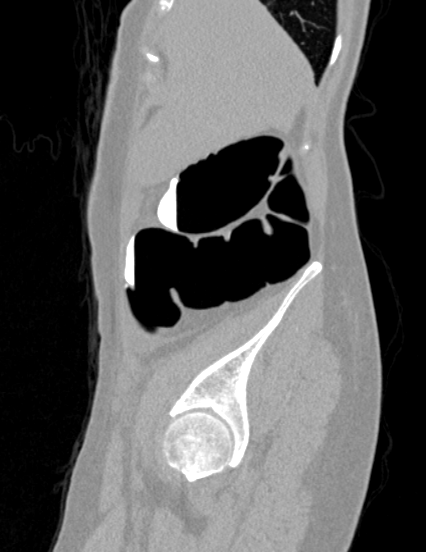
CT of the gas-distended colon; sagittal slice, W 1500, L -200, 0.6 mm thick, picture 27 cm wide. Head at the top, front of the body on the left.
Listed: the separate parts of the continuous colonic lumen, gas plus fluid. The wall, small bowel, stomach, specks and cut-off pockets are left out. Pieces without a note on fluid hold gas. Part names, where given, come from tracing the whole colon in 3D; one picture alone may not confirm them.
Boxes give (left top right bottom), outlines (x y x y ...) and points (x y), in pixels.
Patient prone: fluid settles along the front wall.
The plane lies 10 cm right of the midline. Colon lumen: 3 pieces.
1. Colonic loop: outline (267 215 300 225 306 231 309 256 291 276 266 281 243 299 224 300 206 308 185 305 172 286 168 292 179 310 176 322 148 329 136 318 127 294 127 289 134 291 135 286 126 283 124 274 132 236 142 229 158 228 186 237 196 248 201 238 222 237 228 242 234 229 252 219 259 220 262 231 271 236 274 229); 3.9 cm wide; under 5% fluid, tagged (1250 HU), up to 7 mm deep, fluid at (124 237 135 285).
2. Colonic loop: outline (263 136 282 142 278 163 267 177 270 183 264 194 244 214 204 232 175 231 160 221 158 207 173 178 179 178 188 166 216 155 225 147); 4.2 cm wide; about 10% fluid, tagged bright, near 1110 HU, up to 14 mm deep, fluid at (158 178 180 231).
3. Colonic loop: outline (288 159 291 163 288 173 294 177 303 193 305 208 308 214 308 219 305 222 299 221 285 213 275 212 270 208 268 203 269 196 276 184 289 174 280 173); 2.0 cm wide.